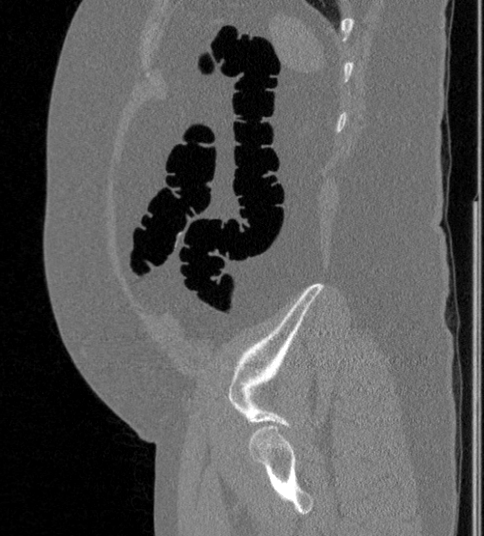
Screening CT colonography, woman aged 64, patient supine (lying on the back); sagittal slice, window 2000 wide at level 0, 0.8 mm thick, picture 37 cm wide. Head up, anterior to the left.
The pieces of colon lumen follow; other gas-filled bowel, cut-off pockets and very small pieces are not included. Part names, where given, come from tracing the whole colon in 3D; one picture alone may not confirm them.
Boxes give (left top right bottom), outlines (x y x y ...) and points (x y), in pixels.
The plane lies 10 cm left of the midline. 3 separate pieces of colon lumen.
1. Colon: outline (196 125 205 126 213 135 210 142 196 142 203 148 214 148 212 177 204 184 210 190 208 203 199 213 191 205 188 207 192 215 184 214 184 226 175 234 170 253 157 265 144 259 148 271 138 274 131 264 134 232 147 228 142 223 143 217 153 217 148 208 162 190 166 188 175 198 181 197 176 192 181 187 167 183 167 177 176 174 167 170 167 162 174 147 187 145 184 136); 3.0 cm wide; no fluid.
2. Colon: outline (226 26 235 29 237 40 265 39 279 63 278 73 268 75 276 84 264 88 273 94 272 112 258 121 272 134 270 143 259 147 272 149 278 164 260 176 274 176 270 186 280 185 283 198 273 205 282 210 278 231 263 251 241 259 218 248 206 253 223 261 209 279 219 285 224 275 231 278 229 307 222 310 187 286 182 265 189 262 180 252 190 248 185 236 198 220 220 220 221 229 234 220 241 233 243 225 251 226 240 213 243 195 234 190 235 149 242 144 234 122 247 120 235 112 233 98 242 91 235 86 245 74 225 74 224 57 217 61 212 49); 2.8 cm wide; no fluid.
3. Colon: (199 55 212 73); 0.8 cm wide; no fluid.